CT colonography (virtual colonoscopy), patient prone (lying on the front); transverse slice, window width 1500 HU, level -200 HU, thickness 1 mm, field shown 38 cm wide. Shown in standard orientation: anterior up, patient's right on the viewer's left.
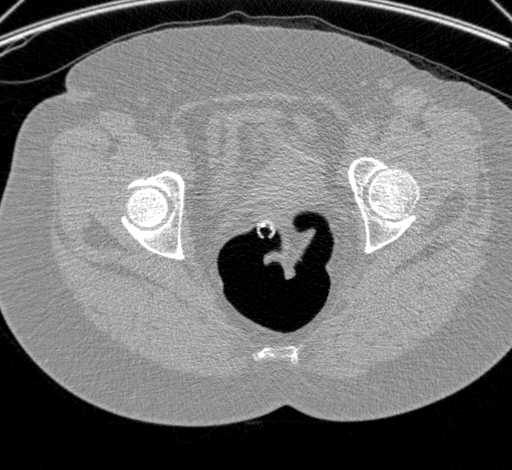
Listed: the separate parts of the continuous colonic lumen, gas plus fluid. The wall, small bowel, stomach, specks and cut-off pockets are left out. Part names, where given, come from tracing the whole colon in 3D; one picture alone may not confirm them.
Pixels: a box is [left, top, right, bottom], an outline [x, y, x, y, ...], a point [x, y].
Height: about 11 cm below the top of the iliac crests. The open lumen of the colon shows in one place.
1. Rectum near the sigmoid colon, near the midline: outline [310, 213, 323, 218, 325, 221, 323, 223, 327, 224, 327, 231, 330, 233, 332, 239, 329, 257, 323, 265, 329, 282, 325, 300, 311, 319, 293, 330, 282, 331, 262, 325, 238, 310, 226, 296, 224, 292, 225, 284, 219, 272, 218, 258, 220, 257, 220, 251, 230, 240, 241, 235, 249, 234, 254, 229, 257, 237, 263, 239, 265, 237, 264, 234, 267, 233, 262, 232, 261, 229, 267, 229, 266, 237, 271, 241, 276, 233, 279, 237, 277, 241, 279, 245, 277, 248, 268, 250, 262, 255, 262, 264, 266, 267, 273, 262, 273, 265, 276, 263, 282, 269, 283, 278, 285, 280, 292, 279, 297, 273, 295, 267, 299, 262, 303, 261, 302, 258, 306, 249, 310, 247, 309, 245, 315, 238, 317, 231, 314, 226, 298, 230, 300, 228, 294, 224, 296, 223, 295, 219, 300, 215]; 4.0 cm wide; gas-filled; some tagged residue lies along the wall.